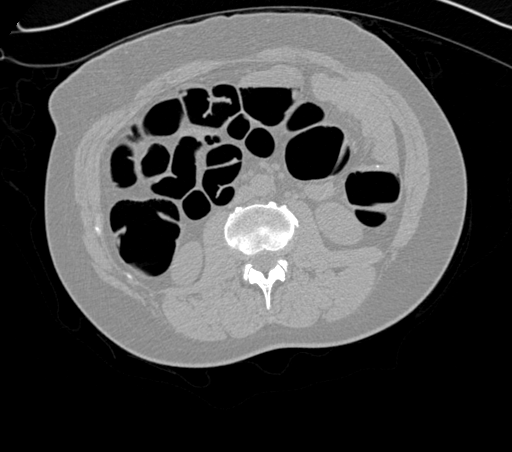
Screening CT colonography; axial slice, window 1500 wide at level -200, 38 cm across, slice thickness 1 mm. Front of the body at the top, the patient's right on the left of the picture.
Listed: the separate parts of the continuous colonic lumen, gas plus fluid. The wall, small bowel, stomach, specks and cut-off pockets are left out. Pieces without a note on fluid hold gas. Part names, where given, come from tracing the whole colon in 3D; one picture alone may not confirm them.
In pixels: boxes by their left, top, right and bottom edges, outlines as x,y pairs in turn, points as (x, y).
Patient prone: fluid settles along the front wall.
The slice lies about 5 cm above the top of the iliac crests. 8 separate pieces of colon lumen.
Ascending colon, on the patient's right, at (l=110, t=199, r=179, b=275): 3.8 cm wide. Transverse colon, on the patient's right, at (l=142, t=144, r=169, b=176): 1.8 cm wide. Transverse colon, near the midline, at (l=240, t=67, r=296, b=125): 3.5 cm wide, fluid fills about 35%, not tagged, about 30 HU, up to 16 mm deep, fluid at (l=242, t=67, r=296, b=88). Transverse colon, on the patient's left, at (l=286, t=126, r=342, b=179): 3.5 cm wide. Transverse colon, on the patient's left, at outline (306,103,311,103,322,111,321,119,301,128,293,130,290,129,287,124,292,115,301,105): 1.6 cm wide. Transverse colon, on the patient's left, at (l=334, t=149, r=348, b=173): 0.3 cm wide. Descending colon, on the patient's left, at (l=346, t=161, r=398, b=205): 2.8 cm wide, fluid fills about 15%, not tagged, about 60 HU, fluid at (l=355, t=161, r=397, b=179). Descending colon, on the patient's left, at (l=356, t=210, r=384, b=225): 1.0 cm wide.